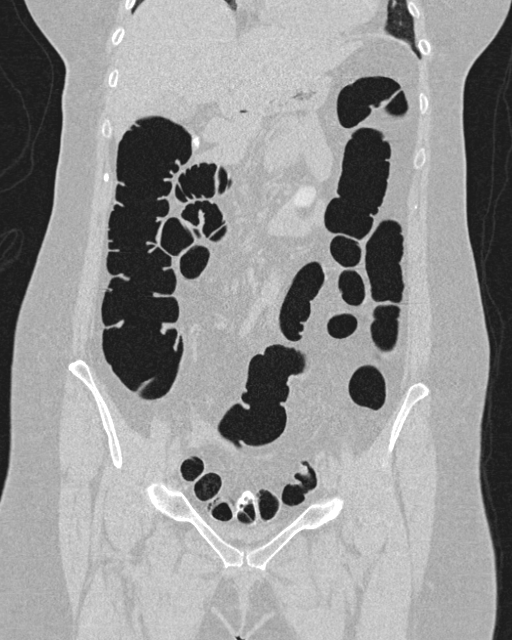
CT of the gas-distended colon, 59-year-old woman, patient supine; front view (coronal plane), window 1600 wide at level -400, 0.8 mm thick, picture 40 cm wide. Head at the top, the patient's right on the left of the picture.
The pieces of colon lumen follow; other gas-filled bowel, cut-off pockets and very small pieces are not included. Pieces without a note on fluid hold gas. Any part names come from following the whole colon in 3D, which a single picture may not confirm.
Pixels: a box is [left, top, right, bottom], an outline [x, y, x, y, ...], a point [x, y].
8 separate pieces of colon lumen.
Ascending colon near the hepatic flexure, on the patient's right, at outline [155, 117, 181, 126, 190, 136, 190, 155, 182, 164, 176, 158, 178, 169, 162, 178, 171, 186, 156, 200, 165, 200, 168, 210, 155, 217, 155, 242, 144, 243, 153, 246, 147, 253, 158, 248, 170, 257, 161, 269, 172, 270, 174, 289, 151, 296, 176, 301, 176, 320, 163, 321, 159, 332, 174, 329, 172, 349, 178, 350, 180, 337, 182, 345, 169, 388, 147, 398, 142, 392, 153, 376, 130, 389, 106, 358, 104, 330, 119, 329, 125, 321, 105, 325, 102, 305, 113, 290, 112, 279, 130, 280, 107, 266, 109, 252, 120, 251, 109, 248, 110, 216, 115, 205, 125, 206, 116, 199, 118, 184, 126, 185, 117, 176, 119, 143, 132, 126, 140, 126, 137, 121]: 4.5 cm wide. Sigmoid colon, near the midline, at outline [273, 345, 292, 348, 303, 359, 301, 371, 287, 376, 286, 397, 278, 402, 285, 414, 284, 427, 270, 441, 252, 444, 240, 438, 239, 445, 221, 433, 220, 423, 235, 404, 250, 409, 250, 404, 242, 398, 248, 391, 250, 361, 258, 354, 264, 355]: 3.0 cm wide. Transverse colon, on the patient's left, at outline [364, 128, 381, 134, 381, 140, 389, 146, 389, 157, 384, 159, 388, 162, 384, 194, 377, 211, 368, 214, 372, 218, 370, 228, 359, 239, 330, 230, 325, 224, 325, 213, 330, 202, 341, 196, 338, 188, 346, 145, 356, 131]: 3.6 cm wide. Splenic flexure, on the patient's left, at outline [370, 77, 391, 79, 399, 87, 388, 97, 381, 99, 376, 107, 373, 103, 368, 104, 369, 113, 356, 124, 345, 127, 341, 124, 338, 115, 339, 94, 346, 86, 351, 86, 362, 78]: 2.4 cm wide. Sigmoid-descending junction, on the patient's left, at [349, 367, 384, 409]: 2.8 cm wide. Descending colon, on the patient's left, at [366, 220, 403, 301]: 2.8 cm wide. Descending colon near the sigmoid colon, on the patient's left, at [371, 305, 399, 349]: 2.0 cm wide. Splenic flexure, on the patient's left, at [386, 91, 406, 114]: 1.4 cm wide.